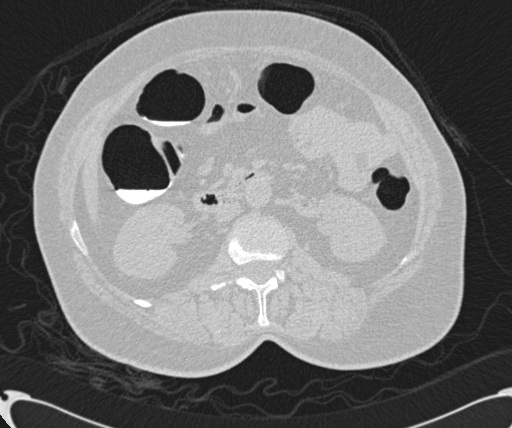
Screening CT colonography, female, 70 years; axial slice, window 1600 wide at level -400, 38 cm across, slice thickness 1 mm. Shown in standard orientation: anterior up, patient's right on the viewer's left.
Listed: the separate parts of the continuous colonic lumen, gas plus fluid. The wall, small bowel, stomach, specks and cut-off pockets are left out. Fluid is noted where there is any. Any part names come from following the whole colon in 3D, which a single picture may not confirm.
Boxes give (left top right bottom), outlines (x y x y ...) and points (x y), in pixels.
The fluid lies against the posterior wall of the bowel, so the patient is supine.
The slice lies about 5 cm above the iliac crests. 5 separate pieces of colon lumen.
Ascending colon, on the patient's right, at (102 125 168 203): 4.0 cm wide, 15% of it is fluid, tagged bright, near 870 HU, up to 12 mm deep, fluid at (117 188 164 203). Transverse colon near the right colic (hepatic) flexure, on the patient's right, at (137 70 204 125): 3.9 cm wide, 5% of it is fluid, tagged bright, near 720 HU, up to 5 mm deep, fluid at (148 119 188 125). Ascending colon near the right colic (hepatic) flexure, on the patient's right, at (164 142 179 173): 0.7 cm wide. Transverse colon, near the midline, at (259 64 313 113): 3.3 cm wide. Descending colon, on the patient's left, at outline (380 168 386 169 390 176 397 179 405 178 408 183 408 190 404 196 403 203 395 209 385 206 377 194 381 180 374 182 373 173): 2.0 cm wide.